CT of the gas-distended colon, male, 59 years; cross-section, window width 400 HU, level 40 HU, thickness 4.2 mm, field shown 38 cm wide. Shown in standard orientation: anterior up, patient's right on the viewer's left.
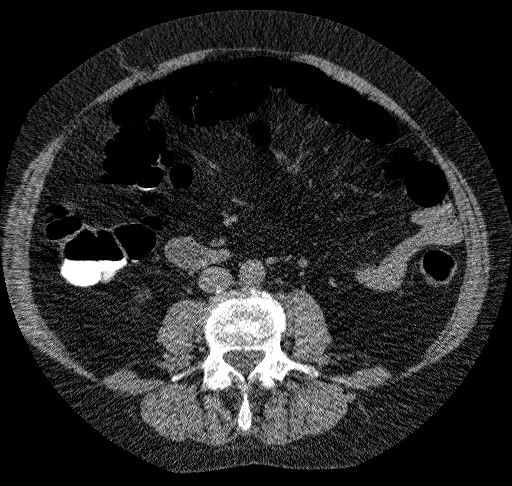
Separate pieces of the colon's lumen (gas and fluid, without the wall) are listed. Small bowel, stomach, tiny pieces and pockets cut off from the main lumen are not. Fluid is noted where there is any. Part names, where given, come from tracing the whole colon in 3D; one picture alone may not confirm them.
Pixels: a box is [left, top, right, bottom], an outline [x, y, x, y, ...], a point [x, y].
The fluid lies against the posterior wall of the bowel, so the patient is supine.
The slice lies about 2 cm above the top of the iliac crests. The open lumen of the colon shows in 5 places.
| Part | Side | Place | Width | Content |
| --- | --- | --- | --- | --- |
| loop of colon | on the patient's right | outline [70, 219, 77, 219, 79, 224, 76, 228, 57, 237, 51, 237, 49, 235, 47, 229, 48, 226, 57, 225, 58, 223] | 1.0 cm | gas |
| loop of colon | on the patient's right | [66, 232, 123, 285] | 3.0 cm | about 55% fluid, tagged bright, near 420 HU, up to 22 mm deep, fluid at [66, 256, 123, 285] |
| loop of colon | on the patient's right | [105, 124, 162, 186] | 2.8 cm | gas |
| loop of colon | on the patient's right | outline [133, 226, 145, 228, 154, 237, 152, 242, 153, 244, 148, 250, 146, 250, 147, 252, 141, 257, 139, 256, 135, 258, 129, 255, 130, 254, 126, 249, 126, 245, 117, 234, 117, 230, 124, 227] | 2.0 cm | gas |
| loop of colon | on the patient's left | [425, 252, 446, 277] | 1.5 cm | gas |